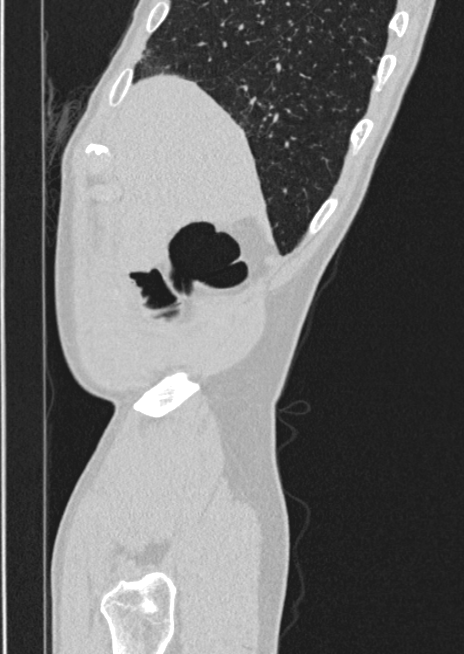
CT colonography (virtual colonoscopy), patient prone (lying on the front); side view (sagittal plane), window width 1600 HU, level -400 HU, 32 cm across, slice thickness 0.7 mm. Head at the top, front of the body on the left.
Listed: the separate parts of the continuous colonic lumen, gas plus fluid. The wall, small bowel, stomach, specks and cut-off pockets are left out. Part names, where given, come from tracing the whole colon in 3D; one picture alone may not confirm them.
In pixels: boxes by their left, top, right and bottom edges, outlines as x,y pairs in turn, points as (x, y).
The plane lies 12 cm right of the midline. One piece of colon lumen.
Right colic (hepatic) flexure running into the ascending colon at (l=169, t=222, r=246, b=291): 3.7 cm wide, filled with gas.